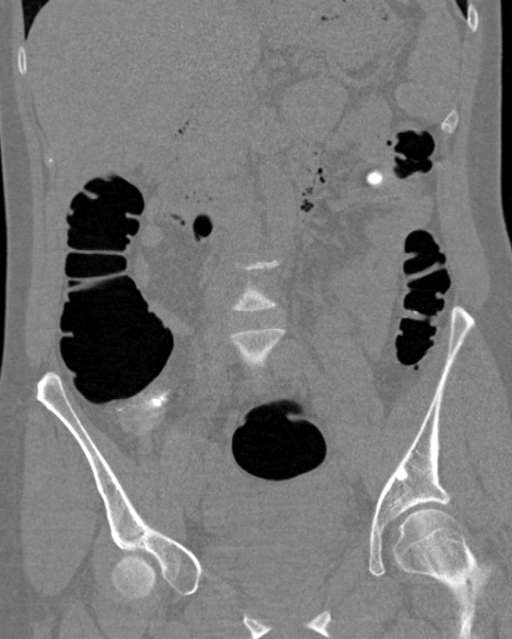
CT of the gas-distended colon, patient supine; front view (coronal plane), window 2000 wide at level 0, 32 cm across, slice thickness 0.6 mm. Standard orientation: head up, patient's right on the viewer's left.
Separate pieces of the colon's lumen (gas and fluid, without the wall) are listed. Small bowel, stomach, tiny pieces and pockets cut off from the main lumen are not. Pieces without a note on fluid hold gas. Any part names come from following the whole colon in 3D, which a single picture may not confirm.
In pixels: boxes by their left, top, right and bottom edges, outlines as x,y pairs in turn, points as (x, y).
10 separate pieces of colon lumen.
Ascending colon, on the patient's right, at (l=61, t=277, r=172, b=402): 5.8 cm wide. Ascending colon, on the patient's right, at (l=66, t=254, r=125, b=276): 1.5 cm wide. Ascending colon, on the patient's right, at (l=67, t=177, r=143, b=249): 3.1 cm wide. Cecum, on the patient's right, at (l=148, t=395, r=165, b=406): 0.6 cm wide, filled with fluid, tagged (880 HU). Sigmoid colon near the rectum, near the midline, at (l=233, t=402, r=325, b=479): 4.0 cm wide. Transverse colon, on the patient's left, at (l=368, t=171, r=382, b=185): 0.9 cm wide, filled with fluid, contrast-tagged, about 1240 HU. Descending colon, on the patient's left, at (l=395, t=131, r=433, b=176): 1.6 cm wide. Sigmoid-descending junction, on the patient's left, at (l=396, t=319, r=435, b=364): 1.8 cm wide. Descending colon, on the patient's left, at outline (415,231,424,231,428,233,438,247,437,252,444,256,444,262,441,263,439,260,435,260,429,266,420,269,419,271,407,273,404,269,405,261,413,259,419,254,413,250,410,250,409,252,406,252,405,250,407,237): 1.4 cm wide. Descending colon near the sigmoid colon, on the patient's left, at outline (443,269,449,279,449,285,443,292,436,291,434,293,437,300,443,301,441,309,437,309,434,314,427,315,416,309,406,308,404,304,405,297,413,289,408,284): 1.6 cm wide.